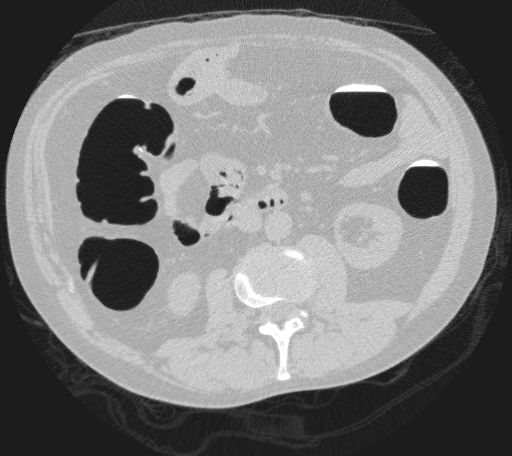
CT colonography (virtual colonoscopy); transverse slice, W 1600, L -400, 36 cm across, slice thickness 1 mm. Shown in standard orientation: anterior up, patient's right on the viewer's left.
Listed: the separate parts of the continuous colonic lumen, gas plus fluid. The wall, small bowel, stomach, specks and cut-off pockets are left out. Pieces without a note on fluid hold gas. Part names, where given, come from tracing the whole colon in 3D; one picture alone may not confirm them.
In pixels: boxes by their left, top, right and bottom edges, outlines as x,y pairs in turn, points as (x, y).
The fluid lies against the front wall of the bowel, so the patient is prone (face down).
Height: about 7 cm above the top of the iliac crests. 4 separate pieces of colon lumen.
Transverse colon near the right colic (hepatic) flexure, on the patient's right, at (l=77, t=99, r=172, b=224): 4.4 cm wide, gas, with bright residue at its wall. Ascending colon near the right colic (hepatic) flexure, on the patient's right, at (l=79, t=238, r=157, b=309): 4.1 cm wide. Transverse colon near the left colic (splenic) flexure, on the patient's left, at (l=330, t=84, r=396, b=136): 3.5 cm wide, about 15% fluid, tagged bright, near 860 HU, up to 7 mm deep, fluid at (l=336, t=84, r=385, b=93). Descending colon near the left colic (splenic) flexure, on the patient's left, at (l=398, t=160, r=447, b=217): 3.3 cm wide, fluid fills about 10%, contrast-tagged, about 790 HU, up to 6 mm deep, fluid at (l=410, t=160, r=440, b=168).
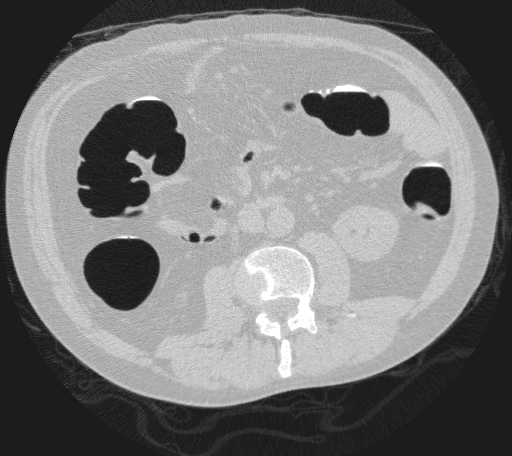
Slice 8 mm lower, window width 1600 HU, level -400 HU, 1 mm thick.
The open lumen of the colon shows in 4 places.
Transverse colon near the right colic (hepatic) flexure, on the patient's right, at (l=78, t=101, r=184, b=216): 3.6 cm wide, gas, with bright residue at its wall. Ascending colon near the right colic (hepatic) flexure, on the patient's right, at (l=84, t=239, r=158, b=309): 4.6 cm wide. Transverse colon, on the patient's left, at (l=302, t=85, r=388, b=135): 3.3 cm wide, about 10% fluid, contrast-tagged, about 720 HU, fluid at (l=320, t=85, r=365, b=96). Descending colon, on the patient's left, at (l=403, t=162, r=450, b=214): 2.7 cm wide, about 5% fluid, tagged (290 HU), up to 5 mm deep, fluid at (l=417, t=162, r=441, b=168).
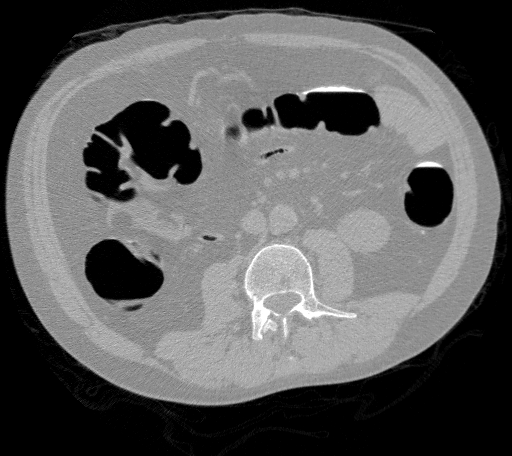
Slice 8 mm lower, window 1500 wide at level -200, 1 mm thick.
6 separate pieces of colon lumen.
Transverse colon near the right colic (hepatic) flexure, on the patient's right, at outline (94,134,118,153,117,169,124,171,128,178,120,183,116,190,120,193,132,189,130,198,124,200,110,197,88,186,87,172,102,173,97,167,87,165,84,161,84,150,89,146,89,143,93,142,92,136): 1.9 cm wide. Ascending colon near the right colic (hepatic) flexure, on the patient's right, at (l=86, t=240, r=162, b=299): 3.5 cm wide. Transverse colon, on the patient's right, at outline (141,101,152,101,167,108,168,115,159,123,161,126,180,121,188,130,187,147,197,150,201,164,198,175,191,182,181,183,174,176,180,166,176,162,165,177,154,177,134,160,134,150,124,133,118,132,119,145,95,128): 3.2 cm wide. Transverse colon, near the midline, at (l=243, t=108, r=272, b=127): 1.2 cm wide. Transverse colon, on the patient's left, at (l=275, t=86, r=378, b=134): 3.2 cm wide, fluid fills about 10%, contrast-tagged, about 660 HU, up to 6 mm deep, fluid at (l=306, t=86, r=363, b=94). Descending colon, on the patient's left, at (l=405, t=162, r=452, b=225): 2.9 cm wide, 5% of it is fluid, contrast-tagged, about 700 HU, up to 5 mm deep, fluid at (l=416, t=162, r=441, b=168).